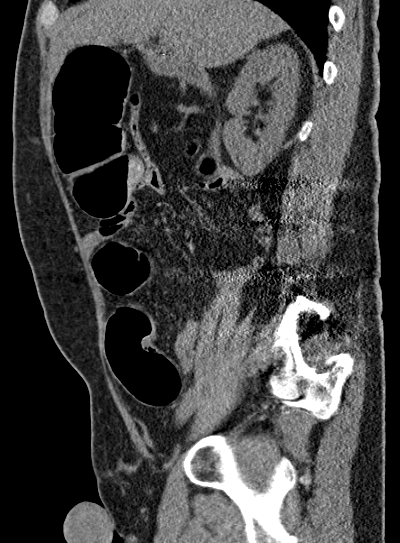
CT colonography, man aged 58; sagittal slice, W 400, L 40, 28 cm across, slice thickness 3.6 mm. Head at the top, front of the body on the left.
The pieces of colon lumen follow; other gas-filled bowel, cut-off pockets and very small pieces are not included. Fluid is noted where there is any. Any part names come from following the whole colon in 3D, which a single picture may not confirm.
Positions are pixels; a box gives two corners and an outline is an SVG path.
Patient supine: fluid settles along the posterior wall.
The plane lies 6 cm right of the midline. The open lumen of the colon shows in 4 places.
1. Transverse colon: x1=53 y1=47 x2=127 y2=171; 4.5 cm wide.
2. Transverse colon: outline M122 158L144 164L149 172L140 179L129 181L131 192L125 196L123 204L117 211L107 216H96L84 209L74 193L77 185L90 180Z; 2.9 cm wide; fluid fills about 20%, not tagged, about 90 HU, fluid at x1=124 y1=159 x2=149 y2=194.
3. Sigmoid colon: x1=94 y1=243 x2=146 y2=293; 2.9 cm wide.
4. Sigmoid colon: outline M123 309L138 312L149 325V332L142 335L137 346L148 355L161 356L175 371L177 392L165 403L142 400L130 391L111 365L106 349L108 324Z; 3.2 cm wide.